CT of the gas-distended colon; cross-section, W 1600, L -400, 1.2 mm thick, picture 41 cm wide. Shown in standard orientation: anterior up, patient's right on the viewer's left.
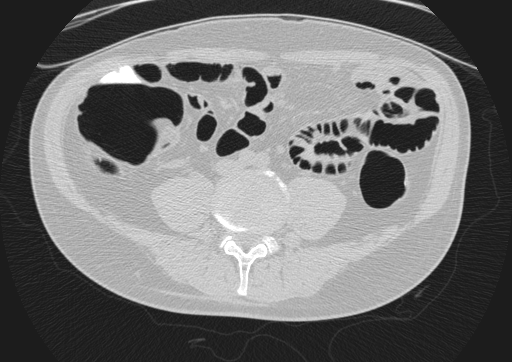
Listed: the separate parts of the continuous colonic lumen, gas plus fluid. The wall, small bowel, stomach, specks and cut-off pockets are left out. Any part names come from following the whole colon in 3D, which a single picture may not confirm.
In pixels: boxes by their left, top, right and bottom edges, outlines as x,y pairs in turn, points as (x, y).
Position: prone (lying on the front), as the fluid layers on the anterior side.
The slice lies at the iliac crests. 3 separate pieces of colon lumen.
1. Cecum near the ascending colon, on the patient's right: outline (123,66,132,70,140,85,165,88,181,100,182,114,176,124,165,116,149,121,155,131,154,143,138,163,113,156,86,138,79,128,78,117,83,113,79,105,88,96,90,82); 5.5 cm wide; fluid fills about 10%, tagged (860 HU), up to 17 mm deep, fluid at (l=90, t=66, r=139, b=86).
2. Ascending colon, on the patient's right: (l=99, t=161, r=113, b=171); 0.5 cm wide; no fluid.
3. Descending colon near the sigmoid colon, on the patient's left: (l=360, t=151, r=404, b=207); 3.4 cm wide; gas only.